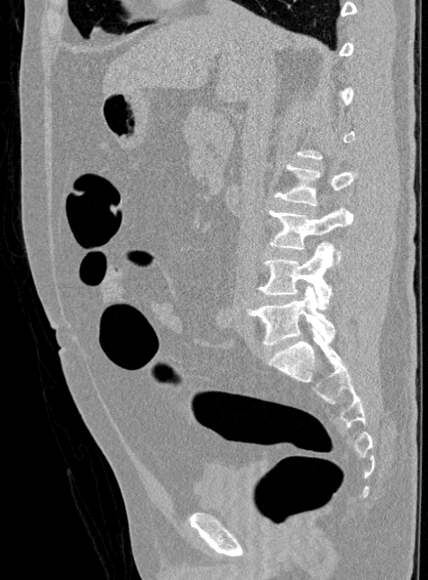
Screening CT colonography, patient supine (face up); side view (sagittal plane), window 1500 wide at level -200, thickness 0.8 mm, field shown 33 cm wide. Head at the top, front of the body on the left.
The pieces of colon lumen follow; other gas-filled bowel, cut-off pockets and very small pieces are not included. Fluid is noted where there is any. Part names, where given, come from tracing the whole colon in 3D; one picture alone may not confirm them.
In pixels: boxes by their left, top, right and bottom edges, outlines as x,y pairs in turn, points as (x, y).
The plane lies 2 cm right of the midline. Colon lumen: 5 pieces.
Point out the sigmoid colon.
(l=100, t=304, r=158, b=369), 4.1 cm wide; (l=154, t=365, r=174, b=380), 1.1 cm wide; sigmoid colon near the rectum, outline (209,391,307,413,327,433,330,449,306,449,287,441,262,444,226,439,202,424,194,413,194,399), 3.5 cm wide.
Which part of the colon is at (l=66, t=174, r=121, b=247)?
Transverse colon, 3.4 cm wide.
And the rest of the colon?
Rectum, (l=255, t=457, r=342, b=522), 4.3 cm wide.